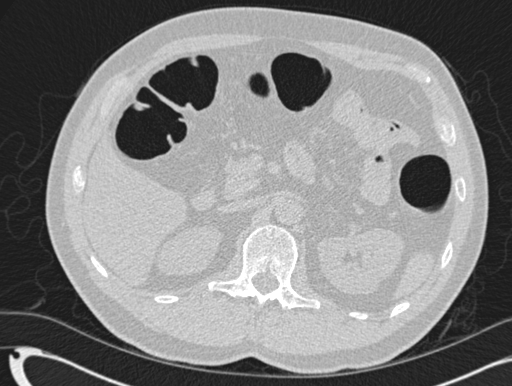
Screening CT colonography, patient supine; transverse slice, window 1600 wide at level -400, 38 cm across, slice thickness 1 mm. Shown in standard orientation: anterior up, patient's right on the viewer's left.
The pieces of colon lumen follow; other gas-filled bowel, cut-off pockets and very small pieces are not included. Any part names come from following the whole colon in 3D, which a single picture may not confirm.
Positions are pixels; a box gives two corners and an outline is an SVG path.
Height: about 12 cm above the iliac crests. The open lumen of the colon shows in 5 places.
Hepatic flexure running into the ascending colon, on the patient's right, at outline M144 87L181 115L177 120L184 123L185 134L175 142L171 134L167 133L165 138L169 148L165 152L149 158H136L119 147L116 132L129 107L143 111L152 106L137 98Z: 3.5 cm wide, filled with gas. Hepatic flexure, on the patient's right, at x1=149 y1=56 x2=217 y2=109: 3.0 cm wide, gas-filled, no fluid. Transverse colon, near the midline, at x1=250 y1=74 x2=267 y2=95: 1.2 cm wide, no fluid. Transverse colon, near the midline, at x1=271 y1=53 x2=330 y2=110: 3.6 cm wide, no fluid. Descending colon, on the patient's left, at x1=400 y1=155 x2=450 y2=208: 3.7 cm wide, gas only.